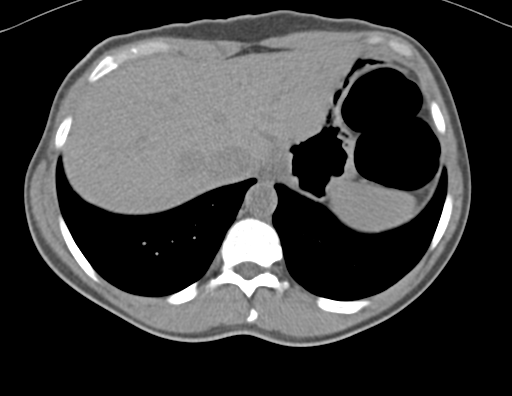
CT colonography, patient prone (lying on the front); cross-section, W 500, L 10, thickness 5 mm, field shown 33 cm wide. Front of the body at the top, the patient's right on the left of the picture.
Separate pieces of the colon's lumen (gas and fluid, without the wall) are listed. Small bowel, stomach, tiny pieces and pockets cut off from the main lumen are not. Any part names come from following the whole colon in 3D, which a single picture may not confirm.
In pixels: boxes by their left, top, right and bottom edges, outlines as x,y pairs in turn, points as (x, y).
Height: about 17 cm above the iliac crests. Colon lumen: 2 pieces.
| Part | Side | Place | Width | Content |
| --- | --- | --- | --- | --- |
| splenic flexure | on the patient's left | (l=343, t=70, r=420, b=129) | 3.2 cm | filled with gas |
| descending colon near the splenic flexure | on the patient's left | (l=356, t=121, r=438, b=188) | 4.1 cm | no fluid |